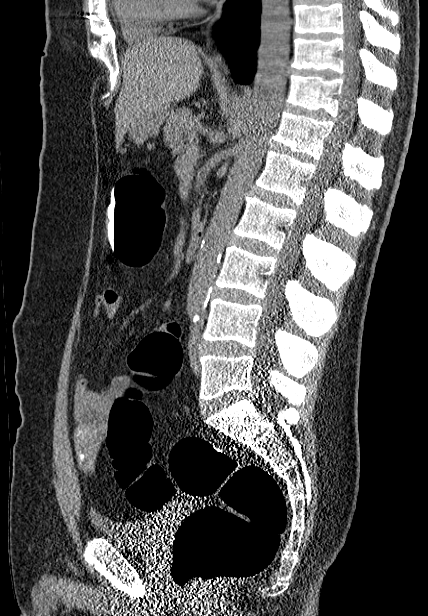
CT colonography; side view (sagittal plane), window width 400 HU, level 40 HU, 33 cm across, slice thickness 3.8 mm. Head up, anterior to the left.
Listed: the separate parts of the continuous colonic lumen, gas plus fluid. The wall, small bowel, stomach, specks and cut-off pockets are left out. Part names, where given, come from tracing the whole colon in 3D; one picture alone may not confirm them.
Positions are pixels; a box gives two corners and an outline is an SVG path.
The fluid lies against the anterior wall of the bowel, so the patient is prone.
The plane lies in the midline. 7 separate pieces of colon lumen.
1. Loop of colon: x1=107 y1=399 x2=152 y2=487; 3.3 cm wide; gas only.
2. Loop of colon: x1=108 y1=176 x2=163 y2=265; 4.1 cm wide; about 10% fluid, contrast-tagged, about 1270 HU, up to 8 mm deep, fluid at x1=108 y1=192 x2=117 y2=247.
3. Loop of colon: outline M153 466H157L163 471V474L162 473L159 478L163 483L168 482L171 485L172 492L169 497L163 501L160 507L157 506L154 510L149 509L148 511L137 507L138 506L127 496V491L141 481Z; 2.4 cm wide; gas-filled, no fluid.
4. Loop of colon: x1=128 y1=334 x2=181 y2=374; 3.0 cm wide; gas only.
5. Loop of colon: x1=152 y1=379 x2=166 y2=386; 0.6 cm wide; gas-filled, no fluid.
6. Loop of colon: x1=170 y1=438 x2=234 y2=495; 3.7 cm wide; gas, with bright residue at its wall.
7. Loop of colon: outline M252 466L272 478L285 511L283 530L270 533L278 537L270 561L246 575L193 574L182 580L181 586V581L174 580L172 568L174 543L186 519L210 508L247 524H258L230 505L221 492L233 476Z; 4.9 cm wide; gas, with bright residue at its wall.